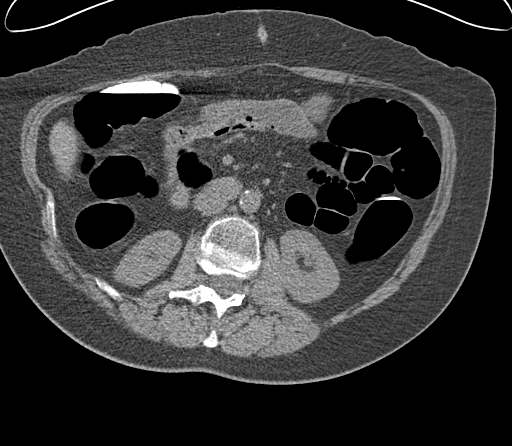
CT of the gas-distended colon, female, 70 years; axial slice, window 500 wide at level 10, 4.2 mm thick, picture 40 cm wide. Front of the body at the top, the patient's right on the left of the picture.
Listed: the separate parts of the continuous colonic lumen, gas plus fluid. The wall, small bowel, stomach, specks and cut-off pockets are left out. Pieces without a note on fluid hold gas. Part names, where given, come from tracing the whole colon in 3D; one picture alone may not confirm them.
Pixels: a box is [left, top, right, bottom], an outline [x, y, x, y, ...], a point [x, y].
The fluid lies against the front wall of the bowel, so the patient is prone (face down).
The slice lies about 7 cm above the top of the iliac crests. 5 separate pieces of colon lumen.
1. Colon, on the patient's right: outline [150, 81, 175, 88, 176, 104, 157, 116, 141, 115, 135, 122, 123, 122, 116, 127, 106, 122, 105, 126, 110, 129, 108, 137, 99, 143, 90, 142, 77, 124, 76, 104, 116, 85]; 3.0 cm wide; about 20% fluid, tagged bright, near 740 HU, up to 12 mm deep, fluid at [99, 81, 177, 95].
2. Colon, on the patient's right: [77, 204, 130, 246]; 3.2 cm wide.
3. Colon, on the patient's right: [90, 157, 143, 197]; 3.0 cm wide.
4. Colon, on the patient's left: outline [373, 99, 386, 105, 401, 104, 415, 115, 421, 131, 416, 139, 429, 142, 439, 163, 436, 184, 428, 193, 414, 197, 398, 188, 394, 174, 405, 173, 407, 167, 395, 167, 392, 158, 402, 150, 401, 145, 385, 153, 374, 153, 330, 137, 332, 123, 346, 107]; 3.9 cm wide.
5. Colon, on the patient's left: outline [385, 196, 397, 197, 407, 206, 410, 212, 408, 225, 381, 253, 371, 257, 353, 256, 360, 222, 369, 208]; 3.3 cm wide; fluid fills about 5%, tagged (580 HU), up to 4 mm deep, fluid at [380, 196, 399, 200].